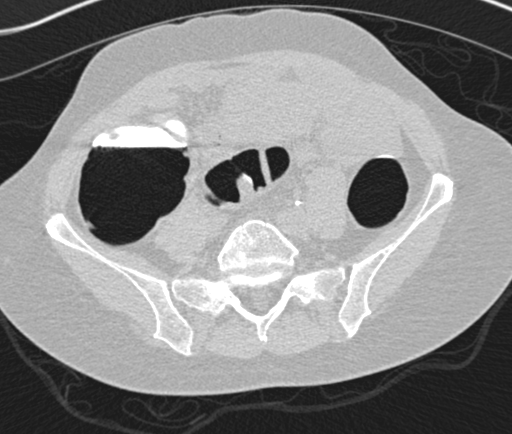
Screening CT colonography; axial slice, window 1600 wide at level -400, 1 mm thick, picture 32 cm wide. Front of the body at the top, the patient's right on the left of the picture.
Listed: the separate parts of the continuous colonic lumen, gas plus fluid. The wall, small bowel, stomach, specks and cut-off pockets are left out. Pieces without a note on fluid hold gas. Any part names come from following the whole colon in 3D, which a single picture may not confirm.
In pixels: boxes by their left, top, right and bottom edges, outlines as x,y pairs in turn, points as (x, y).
The fluid lies against the anterior wall of the bowel, so the patient is prone.
Height: about 3 cm below the top of the iliac crests. Colon lumen: 4 pieces.
Cecum near the ascending colon, on the patient's right, at (l=79, t=126, r=188, b=243): 5.8 cm wide, 15% of it is fluid, contrast-tagged, about 920 HU, up to 16 mm deep, fluid at (l=93, t=126, r=183, b=150). Sigmoid colon, near the midline, at outline (248,150,257,151,259,168,265,184,258,185,255,189,252,177,242,171,234,180,238,193,237,201,219,198,207,184,207,174,219,164,230,161,233,157): 1.7 cm wide, gas-filled; some tagged residue lies along the wall. Sigmoid colon, near the midline, at (l=266, t=147, r=288, b=179): 1.3 cm wide. Junction of the sigmoid and descending colon, on the patient's left, at (l=348, t=159, r=407, b=226): 3.4 cm wide.